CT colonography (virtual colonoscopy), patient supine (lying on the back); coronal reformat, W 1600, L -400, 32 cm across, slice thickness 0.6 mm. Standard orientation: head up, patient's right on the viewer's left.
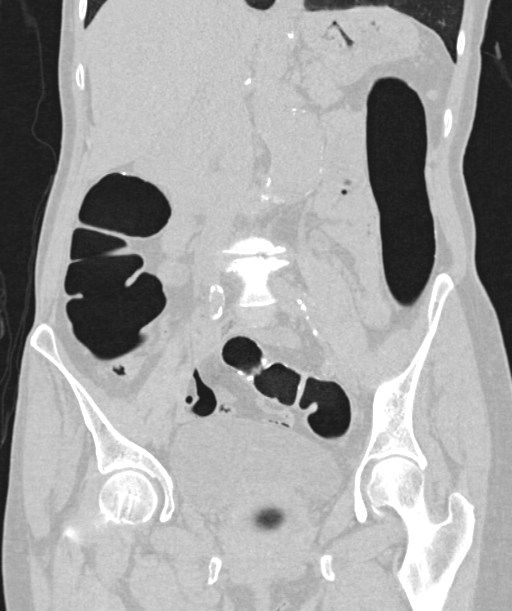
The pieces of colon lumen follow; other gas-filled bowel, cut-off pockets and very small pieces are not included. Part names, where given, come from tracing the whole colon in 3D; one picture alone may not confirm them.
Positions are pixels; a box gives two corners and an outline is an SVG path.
Colon lumen: 5 pieces.
1. Ascending colon near the cecum, on the patient's right: x1=65 y1=228 x2=165 y2=357; 4.1 cm wide; filled with gas.
2. Right colic (hepatic) flexure, on the patient's right: x1=79 y1=173 x2=170 y2=236; 3.5 cm wide; filled with gas.
3. Sigmoid colon, near the midline: outline M237 336L251 340L260 351L259 361L256 364L260 366V372L256 376L275 364H280L299 376L291 404L280 401L277 396L266 395L256 386L254 377L248 378L245 373L239 372L240 366L227 363L223 349L229 340Z; 1.9 cm wide; gas-filled; some tagged residue lies along the wall.
4. Sigmoid colon, on the patient's left: x1=300 y1=378 x2=349 y2=436; 2.1 cm wide; gas-filled, no fluid.
5. Descending colon near the sigmoid colon, on the patient's left: x1=367 y1=79 x2=434 y2=303; 3.7 cm wide; gas-filled, no fluid.